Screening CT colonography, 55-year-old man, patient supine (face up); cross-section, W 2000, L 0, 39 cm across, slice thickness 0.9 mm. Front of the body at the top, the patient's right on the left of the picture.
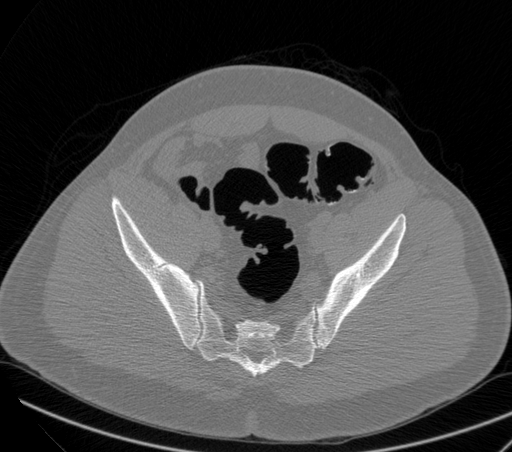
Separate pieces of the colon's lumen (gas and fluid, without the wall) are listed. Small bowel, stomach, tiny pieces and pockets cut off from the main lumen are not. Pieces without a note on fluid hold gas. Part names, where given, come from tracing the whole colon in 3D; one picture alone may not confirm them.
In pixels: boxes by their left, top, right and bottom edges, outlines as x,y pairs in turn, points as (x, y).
Level: about 10 cm below the top of the iliac crests. 3 separate pieces of colon lumen.
1. Sigmoid colon near the rectum, near the midline: outline (237,168,263,176,277,197,271,203,264,198,257,203,244,199,239,211,247,212,246,220,253,215,256,221,265,216,283,220,292,238,282,248,296,249,297,272,287,289,271,301,252,295,238,278,249,259,257,266,261,262,257,253,266,255,268,248,261,242,246,245,242,238,244,230,227,224,226,216,215,208,214,188,229,170); 2.9 cm wide.
2. Sigmoid colon, on the patient's left: (l=267, t=143, r=311, b=199); 2.8 cm wide.
3. Sigmoid colon, on the patient's left: outline (338,143,347,143,362,150,370,157,370,166,363,176,359,174,354,176,353,179,357,185,355,188,346,189,338,183,335,190,340,193,340,196,337,199,332,200,331,197,327,200,321,195,316,181,318,179,318,156,323,152,326,157,329,157,332,154,331,147); 2.5 cm wide; gas-filled; some tagged residue lies along the wall.
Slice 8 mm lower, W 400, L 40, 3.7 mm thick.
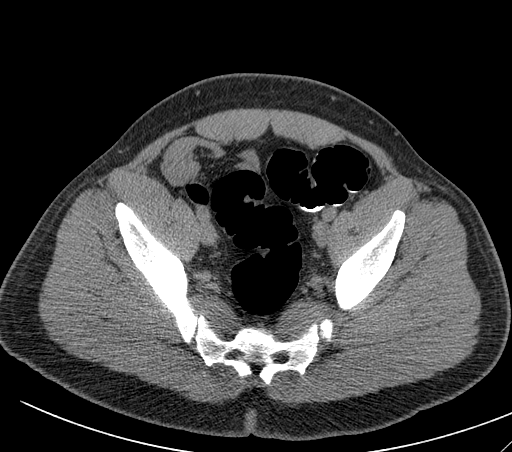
2 separate pieces of colon lumen.
1. Stretch from the rectum to the sigmoid colon, near the midline: outline (239,172,253,173,263,186,260,196,246,191,240,203,251,205,253,210,285,210,296,232,285,243,286,247,297,244,300,250,296,282,270,311,254,311,245,306,237,295,232,272,253,255,265,260,272,248,261,243,238,245,234,240,238,233,230,233,219,222,220,210,212,203,217,184); 3.9 cm wide.
2. Sigmoid colon, on the patient's left: outline (338,146,360,154,365,176,356,189,350,188,345,180,341,183,346,196,339,206,305,211,299,200,294,201,291,195,284,198,276,192,268,169,277,153,300,153,305,164,296,173,298,176,305,173,304,180,312,192,318,186,313,167,320,152); 2.6 cm wide; about 5% fluid, contrast-tagged, about 220 HU, fluid at (l=301, t=201, r=341, b=212).
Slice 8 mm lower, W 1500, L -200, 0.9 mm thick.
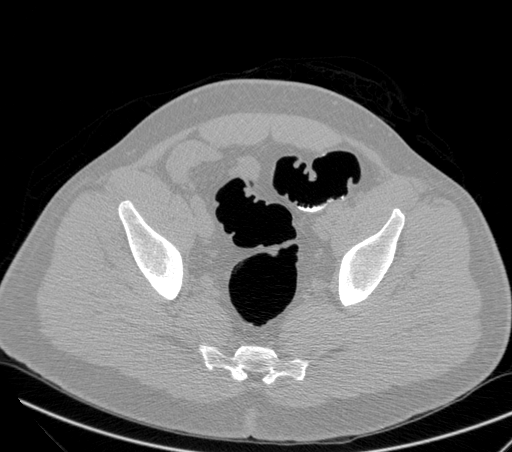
The open lumen of the colon shows in 3 places.
1. Sigmoid colon near the rectum, near the midline: outline (234,179,243,182,243,195,246,198,253,196,253,203,263,201,265,206,276,204,284,207,290,214,294,237,267,245,237,245,233,240,236,232,227,232,216,213,220,205,216,199,218,192); 3.2 cm wide.
2. Rectum near the sigmoid colon, near the midline: (l=229, t=245, r=297, b=325); 4.5 cm wide.
3. Sigmoid colon, on the patient's left: outline (333,152,353,155,359,176,355,182,349,176,345,183,346,193,326,198,321,209,313,212,301,210,296,199,292,201,287,192,281,194,274,186,277,162,280,159,294,157,292,167,298,169,304,164,302,173,307,174,309,182,314,182,318,176,313,168,314,160); 2.5 cm wide; 5% of it is fluid, contrast-tagged, about 540 HU, up to 8 mm deep, fluid at (l=298, t=202, r=325, b=212).